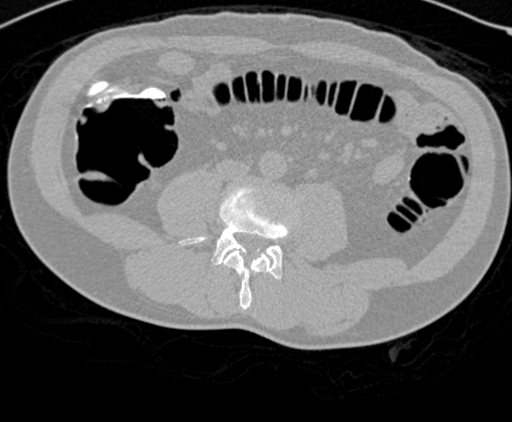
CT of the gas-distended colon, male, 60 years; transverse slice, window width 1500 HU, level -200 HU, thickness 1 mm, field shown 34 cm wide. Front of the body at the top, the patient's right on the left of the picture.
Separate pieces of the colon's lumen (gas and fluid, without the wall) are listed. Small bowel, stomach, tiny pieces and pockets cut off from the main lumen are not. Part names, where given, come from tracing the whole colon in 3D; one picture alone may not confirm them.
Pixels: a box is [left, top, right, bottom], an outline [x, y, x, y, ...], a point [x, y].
The fluid lies against the front wall of the bowel, so the patient is prone.
Level: about 1 cm above the iliac crests. Colon lumen: 15 pieces.
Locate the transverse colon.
Near the midline, [215, 84, 229, 103], 0.9 cm wide, gas-filled, no fluid; near the midline, [233, 77, 244, 100], 0.6 cm wide, gas-filled, no fluid; near the midline, [246, 72, 258, 101], 0.7 cm wide, gas only; near the midline, [262, 71, 273, 101], 0.8 cm wide, no fluid; near the midline, [277, 75, 284, 98], 0.5 cm wide, gas-filled, no fluid; on the patient's left, [288, 77, 300, 100], 0.8 cm wide, gas only; on the patient's left, [316, 82, 325, 103], 0.6 cm wide, gas-filled, no fluid; on the patient's left, outline [353, 81, 355, 82, 355, 84, 347, 111, 345, 113, 339, 113, 336, 111, 336, 105, 340, 92, 340, 86, 342, 83], 0.9 cm wide, gas-filled, no fluid; on the patient's left, [351, 84, 381, 120], 1.5 cm wide, filled with gas; on the patient's left, [380, 96, 394, 121], 0.8 cm wide, filled with gas.
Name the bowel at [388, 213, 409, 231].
Sigmoid-descending junction, 0.8 cm wide, gas only.
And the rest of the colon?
Cecum near the ascending colon, on the patient's right, [77, 88, 177, 204], 4.0 cm wide, fluid fills about 5%, tagged bright, near 900 HU, up to 9 mm deep, fluid at [111, 88, 157, 101].
Sigmoid-descending junction, on the patient's left, [397, 206, 415, 221], 0.4 cm wide, gas-filled, no fluid.
Sigmoid-descending junction, on the patient's left, [404, 198, 421, 213], 0.4 cm wide, no fluid.
Descending colon near the sigmoid colon, on the patient's left, [410, 153, 462, 207], 2.9 cm wide, gas only.